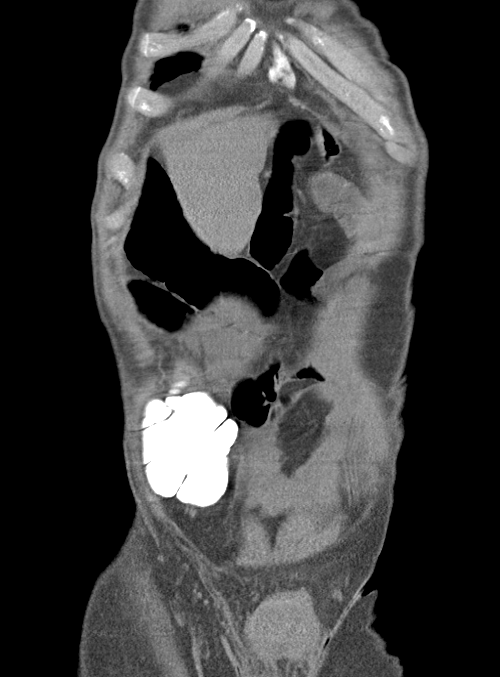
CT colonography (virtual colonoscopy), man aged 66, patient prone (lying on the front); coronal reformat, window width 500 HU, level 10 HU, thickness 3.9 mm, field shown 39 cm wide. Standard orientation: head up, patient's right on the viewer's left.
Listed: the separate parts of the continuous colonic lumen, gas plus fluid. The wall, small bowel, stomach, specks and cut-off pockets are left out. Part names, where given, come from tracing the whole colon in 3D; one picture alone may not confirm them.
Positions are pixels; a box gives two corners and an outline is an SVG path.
3 separate pieces of colon lumen.
Colonic loop, on the patient's right, at outline M151 162L166 175L180 218L192 238L212 257L243 259L263 270L273 285L268 300L242 271H230L224 281L219 279L190 303L170 289L165 280L148 275L132 262L126 245L147 190Z: 4.8 cm wide, filled with gas. Colonic loop, on the patient's right, at outline M136 284L147 285L161 291L183 306V310L180 312L174 323H163L158 319L157 315L144 305L133 288Z: 1.9 cm wide, no fluid. Colonic loop, on the patient's right, at x1=143 y1=396 x2=237 y2=504: 6.3 cm wide, fluid-filled, almost no gas, tagged (1040 HU).